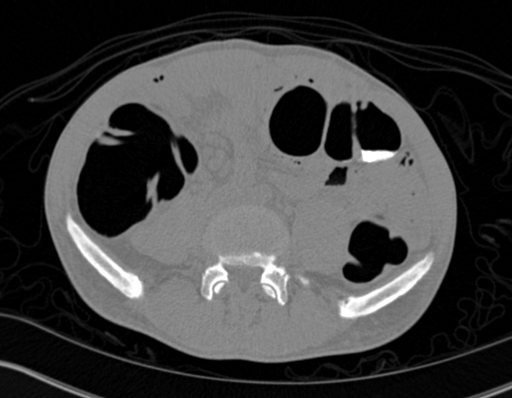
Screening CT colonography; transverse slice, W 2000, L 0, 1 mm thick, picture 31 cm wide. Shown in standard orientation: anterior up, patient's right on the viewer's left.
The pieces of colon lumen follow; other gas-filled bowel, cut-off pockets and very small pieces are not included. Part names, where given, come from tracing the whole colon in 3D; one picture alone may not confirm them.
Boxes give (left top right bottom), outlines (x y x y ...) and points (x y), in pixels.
Patient supine (lying on the back): fluid settles along the back wall.
The slice lies about 1 cm below the top of the iliac crests. 6 separate pieces of colon lumen.
1. Upper cecum or lowest ascending colon, on the patient's right: outline (127 104 143 106 168 125 173 136 169 141 171 154 183 183 171 198 158 199 160 172 156 171 145 183 144 199 150 202 146 214 123 231 107 235 84 218 77 189 94 142 116 146 123 141 115 137 135 134 110 125 112 114); 4.1 cm wide; gas only.
2. Cecum near the ascending colon, on the patient's right: outline (179 138 184 138 192 146 196 154 196 164 192 171 187 171 184 166 181 157 181 152 176 140); 0.9 cm wide; no fluid.
3. Sigmoid colon, on the patient's left: (270 86 325 155); 3.2 cm wide; gas-filled, no fluid.
4. Sigmoid colon, on the patient's left: (325 104 351 159); 1.6 cm wide; filled with gas.
5. Descending colon near the sigmoid colon, on the patient's left: outline (363 222 385 229 390 240 400 238 406 247 406 254 398 263 385 262 371 279 353 281 344 275 343 268 346 264 361 265 349 251 349 244 353 231); 2.4 cm wide; gas only.
6. Sigmoid colon, on the patient's left: (356 103 399 161); 2.5 cm wide; 20% of it is fluid, tagged (1190 HU), up to 9 mm deep, fluid at (361 148 396 161).